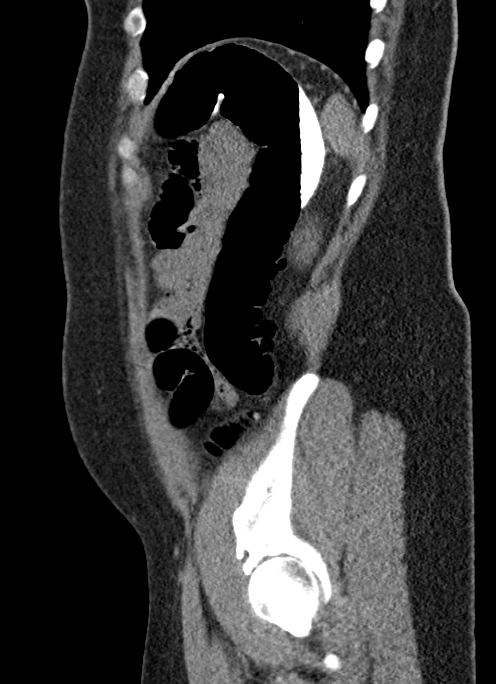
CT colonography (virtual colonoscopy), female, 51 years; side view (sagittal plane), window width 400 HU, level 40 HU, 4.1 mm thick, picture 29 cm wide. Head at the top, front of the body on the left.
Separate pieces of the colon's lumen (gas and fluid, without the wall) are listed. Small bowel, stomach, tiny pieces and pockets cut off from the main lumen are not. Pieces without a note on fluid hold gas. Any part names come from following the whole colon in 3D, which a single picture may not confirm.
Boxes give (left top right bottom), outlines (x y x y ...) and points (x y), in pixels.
Position: supine (lying on the back), as the fluid layers on the back side.
The plane lies 10 cm left of the midline. The open lumen of the colon shows in one place.
1. Descending colon running into the splenic flexure: outline (229 45 272 61 300 87 323 146 316 186 297 208 271 261 277 268 281 261 284 265 267 279 263 301 249 306 259 311 253 328 270 322 274 329 247 340 257 350 263 340 272 344 259 354 269 369 257 392 234 383 210 358 205 332 231 218 253 186 259 154 270 145 253 140 223 114 223 90 197 125 171 130 161 123 177 74 193 57); 4.0 cm wide; fluid fills about 10%, tagged bright, near 630 HU, up to 16 mm deep, fluid at (297 87 323 207).